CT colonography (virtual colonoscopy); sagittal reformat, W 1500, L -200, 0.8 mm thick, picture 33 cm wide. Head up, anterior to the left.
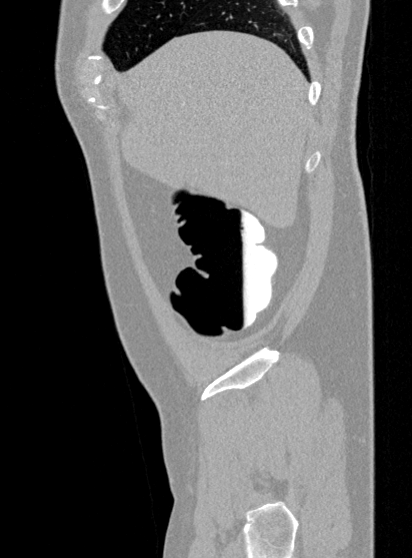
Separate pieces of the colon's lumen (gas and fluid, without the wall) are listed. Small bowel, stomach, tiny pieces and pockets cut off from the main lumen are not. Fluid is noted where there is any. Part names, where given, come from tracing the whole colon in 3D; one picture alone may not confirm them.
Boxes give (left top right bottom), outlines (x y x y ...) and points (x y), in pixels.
The fluid lies against the posterior wall of the bowel, so the patient is supine.
The plane lies 14 cm right of the midline. One piece of colon lumen.
1. Loop of colon: (171 192 277 334); 5.1 cm wide; about 25% fluid, tagged bright, near 670 HU, up to 31 mm deep, fluid at (239 210 277 327).